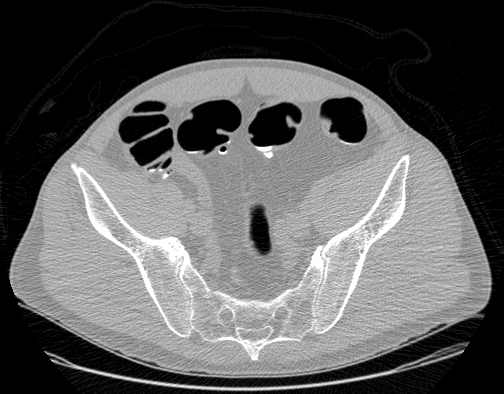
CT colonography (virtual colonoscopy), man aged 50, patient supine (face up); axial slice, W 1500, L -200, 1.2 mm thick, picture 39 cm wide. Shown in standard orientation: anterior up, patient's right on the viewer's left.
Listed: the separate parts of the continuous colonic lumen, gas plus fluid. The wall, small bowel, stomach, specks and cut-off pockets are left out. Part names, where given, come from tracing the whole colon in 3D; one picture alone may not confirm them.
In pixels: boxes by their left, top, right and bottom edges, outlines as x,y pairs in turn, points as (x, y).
The slice lies about 9 cm below the iliac crests. 7 separate pieces of colon lumen.
1. Loop of colon, on the patient's right: outline (155,115,163,115,168,121,164,125,159,126,132,141,126,142,122,139,119,129,124,119,127,117); 1.8 cm wide; gas only.
2. Loop of colon, on the patient's right: outline (169,128,171,130,172,138,171,147,150,161,142,165,140,164,135,159,130,149,140,141,146,140); 1.7 cm wide; gas-filled, no fluid.
3. Loop of colon, on the patient's right: (l=134, t=102, r=164, b=111); 0.7 cm wide; gas-filled, no fluid.
4. Loop of colon, on the patient's right: (l=178, t=100, r=240, b=152); 2.5 cm wide; filled with gas.
5. Loop of colon, near the midline: (l=249, t=103, r=300, b=145); 2.6 cm wide; gas, with bright residue at its wall.
6. Loop of colon, near the midline: (l=251, t=209, r=269, b=251); 1.2 cm wide; gas only.
7. Loop of colon, on the patient's left: (l=321, t=98, r=366, b=141); 2.4 cm wide; no fluid.